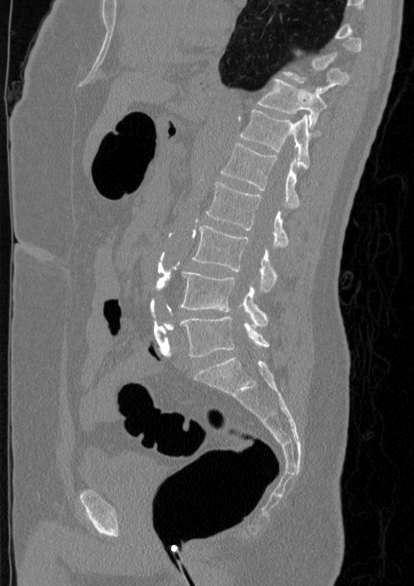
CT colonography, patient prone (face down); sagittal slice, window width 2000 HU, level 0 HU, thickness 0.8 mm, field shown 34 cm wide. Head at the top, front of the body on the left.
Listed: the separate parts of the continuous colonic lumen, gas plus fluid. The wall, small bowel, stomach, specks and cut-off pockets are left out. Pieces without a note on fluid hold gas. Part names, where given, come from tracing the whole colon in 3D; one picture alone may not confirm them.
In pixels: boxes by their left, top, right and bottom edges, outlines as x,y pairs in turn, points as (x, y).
The plane lies in the midline. Colon lumen: 4 pieces.
1. Right colic (hepatic) flexure: (l=92, t=112, r=155, b=198); 4.2 cm wide.
2. Sigmoid colon: outline (131,383,145,389,152,406,161,414,180,414,183,417,183,431,189,430,191,420,198,424,204,435,192,453,166,454,158,450,156,441,152,447,146,447,142,443,143,432,136,436,127,430,127,417,120,410,118,396,123,387); 2.6 cm wide.
3. Rectum near the sigmoid colon: outline (255,440,274,454,278,464,276,475,254,507,236,524,205,537,181,538,180,546,170,544,169,552,177,566,154,527,153,505,161,485,208,451,241,453); 6.1 cm wide; gas-filled; some tagged residue lies along the wall.
4. Sigmoid colon: (l=209, t=410, r=221, b=426); 0.9 cm wide.